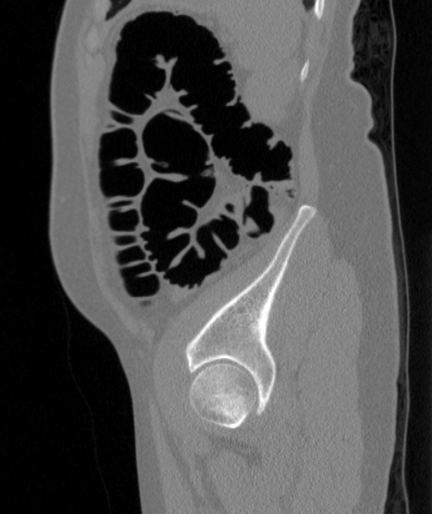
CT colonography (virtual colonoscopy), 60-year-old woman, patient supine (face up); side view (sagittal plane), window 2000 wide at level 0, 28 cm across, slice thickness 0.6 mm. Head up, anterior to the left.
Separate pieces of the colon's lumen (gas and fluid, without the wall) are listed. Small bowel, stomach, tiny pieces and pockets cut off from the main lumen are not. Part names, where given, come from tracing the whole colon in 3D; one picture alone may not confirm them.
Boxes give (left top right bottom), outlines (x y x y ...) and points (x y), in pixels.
The plane lies 9 cm left of the midline. 7 separate pieces of colon lumen.
Transverse colon at (100 129 143 195): 1.9 cm wide, gas only. Descending colon running into the splenic flexure at outline (148 12 186 16 210 32 223 54 212 63 227 62 234 84 224 105 244 107 248 119 240 129 267 127 269 150 280 141 289 148 288 177 263 180 259 170 247 179 233 171 231 157 215 154 214 133 207 134 191 113 198 105 181 103 189 92 171 83 177 55 166 60 157 53 151 59 164 80 154 96 143 94 149 104 142 113 111 101 122 31): 2.8 cm wide, filled with gas. Transverse colon at (110 210 137 230): 1.2 cm wide, filled with gas. Transverse colon at (119 247 143 262): 0.8 cm wide, gas-filled, no fluid. Transverse colon at outline (142 263 148 264 148 270 138 272 135 274 135 276 141 278 154 274 158 283 157 288 149 295 134 296 127 288 126 279 122 271 124 268 138 266): 1.2 cm wide, gas only. Sigmoid colon near the descending colon at outline (159 114 198 133 209 166 199 175 214 180 201 206 180 202 196 216 190 226 177 226 165 236 188 235 167 268 178 266 192 247 205 258 197 239 201 227 222 221 221 216 237 227 232 247 210 232 225 256 191 286 171 282 166 270 157 270 158 259 151 260 153 252 141 235 150 230 142 202 151 183 189 177 152 166 169 166 148 156 143 141 146 126): 2.8 cm wide, no fluid. Descending colon at outline (253 187 263 188 266 192 266 210 272 218 271 226 268 231 261 231 254 218 247 214 244 214 246 208 251 204 253 197): 1.1 cm wide, filled with gas.